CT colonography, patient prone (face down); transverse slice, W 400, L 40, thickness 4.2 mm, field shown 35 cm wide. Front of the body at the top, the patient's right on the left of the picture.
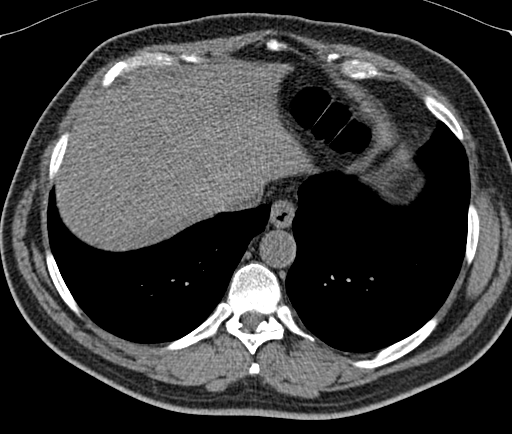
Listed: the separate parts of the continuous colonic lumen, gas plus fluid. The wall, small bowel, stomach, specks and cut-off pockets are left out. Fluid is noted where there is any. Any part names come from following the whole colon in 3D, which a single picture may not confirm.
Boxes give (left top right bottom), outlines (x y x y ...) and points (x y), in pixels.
Height: about 22 cm above the iliac crests. 3 separate pieces of colon lumen.
1. Left colic (splenic) flexure, on the patient's left: outline (308 91 319 92 327 100 320 113 310 125 306 125 300 120 301 118 296 114 294 108 295 106 297 107 299 105 295 103 298 101 298 99); 1.7 cm wide.
2. Left colic (splenic) flexure, on the patient's left: outline (332 107 342 110 342 114 325 135 320 137 316 134 314 129 322 117); 0.9 cm wide.
3. Left colic (splenic) flexure, on the patient's left: outline (352 126 362 131 362 134 357 141 352 146 348 145 348 148 335 145 335 140 343 131 346 128); 1.2 cm wide.